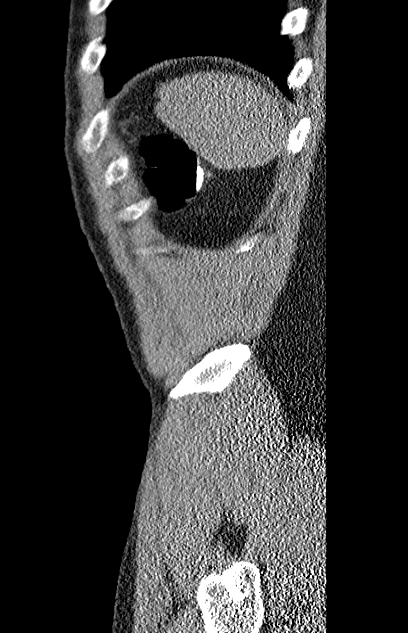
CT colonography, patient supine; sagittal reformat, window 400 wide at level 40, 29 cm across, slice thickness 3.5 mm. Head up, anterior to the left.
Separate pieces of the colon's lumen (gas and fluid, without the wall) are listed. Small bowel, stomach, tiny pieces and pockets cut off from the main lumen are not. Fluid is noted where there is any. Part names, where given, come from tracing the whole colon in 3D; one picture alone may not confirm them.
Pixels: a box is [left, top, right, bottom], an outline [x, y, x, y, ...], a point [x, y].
The plane lies 13 cm left of the midline. The open lumen of the colon shows in one place.
1. Descending colon: [144, 138, 202, 206]; 2.9 cm wide; 5% of it is fluid, contrast-tagged, about 1100 HU, up to 6 mm deep, fluid at [194, 166, 202, 188].